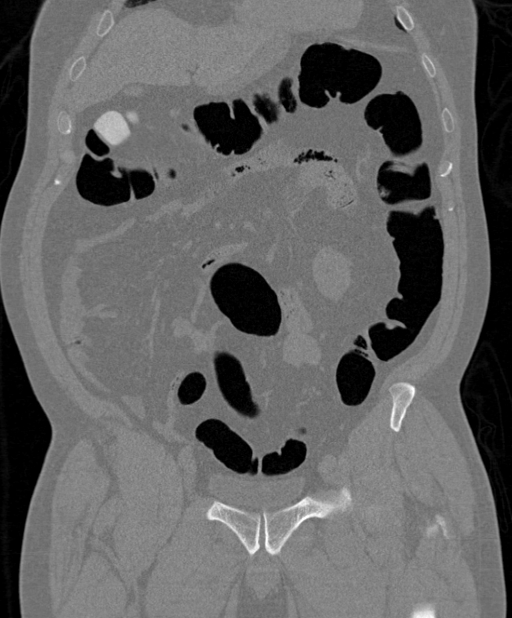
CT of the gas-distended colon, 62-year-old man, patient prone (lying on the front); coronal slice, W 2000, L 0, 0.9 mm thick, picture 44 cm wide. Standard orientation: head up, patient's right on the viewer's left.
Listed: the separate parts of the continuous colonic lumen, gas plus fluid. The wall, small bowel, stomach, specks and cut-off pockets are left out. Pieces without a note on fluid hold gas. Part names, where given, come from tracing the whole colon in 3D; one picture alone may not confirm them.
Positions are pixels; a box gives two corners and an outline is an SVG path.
17 separate pieces of colon lumen.
1. Colonic loop, on the patient's right: outline M85 155L98 162L108 158L112 166L109 172L117 179L123 177L120 170L128 174L131 171L146 172L153 181L152 191L137 198L130 182L129 197L125 201L104 205L85 198L77 187V174Z; 3.0 cm wide.
2. Colonic loop, on the patient's right: outline M91 129L98 139L108 148L107 153H103L100 155L94 153L87 145L86 137Z; 1.2 cm wide.
3. Colonic loop, on the patient's right: x1=94 y1=112 x2=129 y2=144; 2.4 cm wide; fluid-filled, almost no gas, contrast-tagged, about 450 HU.
4. Colonic loop, on the patient's right: x1=178 y1=373 x2=205 y2=403; 1.9 cm wide.
5. Colonic loop, near the midline: x1=194 y1=100 x2=260 y2=153; 2.8 cm wide.
6. Colonic loop, near the midline: outline M207 420H217L223 423L247 444L251 450L250 461L252 463L257 460L256 472H251L249 469L245 472H238L228 467L217 458L213 449L196 436L198 426Z; 2.6 cm wide.
7. Colonic loop, near the midline: x1=211 y1=263 x2=280 y2=335; 4.5 cm wide.
8. Colonic loop, near the midline: outline M223 354L233 357L238 362L244 381L249 388L250 400L255 409L253 414L244 413L233 407L222 392L215 359Z; 2.2 cm wide.
9. Colonic loop, near the midline: outline M257 97L262 101L268 100L269 102L266 104L267 106L268 105L266 107L268 110L271 109L270 105L273 106L272 111L274 112L275 119L269 121L265 118L262 113L259 112L255 104V102L257 101Z; 0.9 cm wide.
10. Colonic loop, on the patient's left: outline M290 439L304 444L305 454L303 460L297 466L282 473L267 474L263 472V458L273 452H276L280 456L282 454V448Z; 1.9 cm wide.
11. Colonic loop, on the patient's left: outline M283 81L287 85H290L288 87V91L289 94H291V98L288 100L291 102L293 100L295 101V105L292 111L286 110L282 103V101L285 98L280 97V88Z; 0.8 cm wide.
12. Colonic loop, on the patient's left: x1=299 y1=44 x2=380 y2=107; 3.9 cm wide.
13. Colonic loop, on the patient's left: x1=336 y1=353 x2=374 y2=404; 3.1 cm wide.
14. Colonic loop, on the patient's left: x1=355 y1=336 x2=365 y2=347; 0.6 cm wide.
15. Colonic loop, on the patient's left: x1=365 y1=91 x2=421 y2=153; 3.3 cm wide.
16. Colonic loop, on the patient's left: outline M427 208H433L432 218L439 224L442 239L439 299L413 340L384 360L372 347L369 330L380 323L386 329L407 328L402 321L390 318L386 310L393 299H403L398 290L401 262L393 244L395 237L389 233L387 224L392 211L418 217Z; 4.1 cm wide.
17. Colonic loop, on the patient's left: x1=378 y1=162 x2=429 y2=203; 2.2 cm wide.